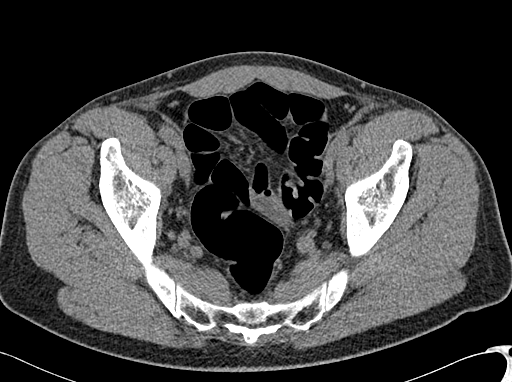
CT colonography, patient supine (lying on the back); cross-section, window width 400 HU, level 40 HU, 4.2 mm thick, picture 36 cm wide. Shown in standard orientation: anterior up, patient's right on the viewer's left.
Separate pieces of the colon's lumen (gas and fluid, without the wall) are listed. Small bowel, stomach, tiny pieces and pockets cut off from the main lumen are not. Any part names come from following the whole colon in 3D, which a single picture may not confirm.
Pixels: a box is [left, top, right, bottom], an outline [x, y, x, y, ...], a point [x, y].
Level: about 10 cm below the top of the iliac crests. 3 separate pieces of colon lumen.
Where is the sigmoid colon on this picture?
Sigmoid colon near the rectum, near the midline, outline [207, 187, 221, 189, 234, 200, 234, 204, 220, 210, 220, 223, 243, 212, 256, 216, 280, 233, 280, 251, 258, 290, 251, 290, 236, 278, 231, 269, 238, 264, 236, 258, 210, 250, 193, 227, 195, 197], 3.4 cm wide, filled with gas; on the patient's left, outline [305, 180, 310, 182, 315, 181, 319, 183, 321, 189, 319, 198, 317, 199, 308, 193, 305, 198, 312, 205, 311, 207, 305, 214, 300, 216, 294, 216, 293, 209, 285, 201, 283, 187, 287, 189, 289, 188, 292, 199, 297, 201, 300, 198, 300, 191, 303, 190, 307, 184], 1.1 cm wide, filled with gas; on the patient's left, [290, 125, 325, 174], 1.5 cm wide, no fluid.